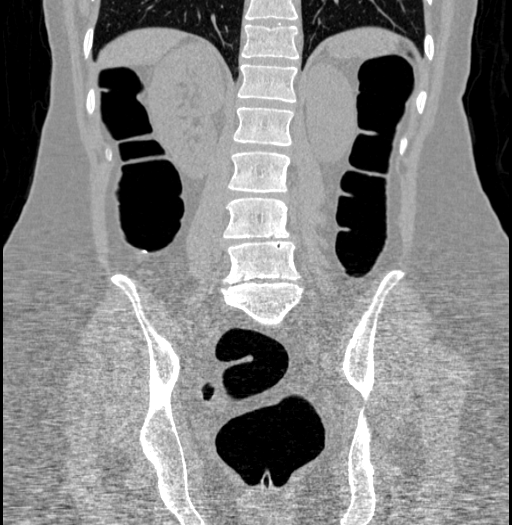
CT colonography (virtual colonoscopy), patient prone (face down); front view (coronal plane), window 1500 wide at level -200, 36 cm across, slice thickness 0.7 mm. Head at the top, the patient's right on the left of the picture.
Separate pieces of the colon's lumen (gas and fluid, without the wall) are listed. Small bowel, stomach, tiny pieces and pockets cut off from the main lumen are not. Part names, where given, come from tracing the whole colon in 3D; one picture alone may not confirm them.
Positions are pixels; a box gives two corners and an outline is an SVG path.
7 separate pieces of colon lumen.
Hepatic flexure running into the ascending colon, on the patient's right, at x1=99 y1=67 x2=151 y2=139: 2.9 cm wide, gas-filled, no fluid. Cecum near the ascending colon, on the patient's right, at x1=118 y1=161 x2=183 y2=251: 4.2 cm wide, gas only. Ascending colon near the cecum, on the patient's right, at x1=119 y1=140 x2=163 y2=160: 1.2 cm wide, no fluid. Sigmoid colon near the rectum, near the midline, at x1=216 y1=329 x2=287 y2=398: 2.4 cm wide, gas only. Rectum, near the midline, at x1=216 y1=397 x2=323 y2=485: 4.6 cm wide, gas-filled, no fluid. Descending colon, on the patient's left, at x1=336 y1=171 x2=385 y2=276: 2.9 cm wide, no fluid. Descending colon near the left colic (splenic) flexure, on the patient's left, at outline M394 55L411 67L413 81L395 124L386 171L356 168L349 161L356 138L359 134L371 137L379 133L358 125L359 69L369 59Z: 3.6 cm wide, gas-filled, no fluid.